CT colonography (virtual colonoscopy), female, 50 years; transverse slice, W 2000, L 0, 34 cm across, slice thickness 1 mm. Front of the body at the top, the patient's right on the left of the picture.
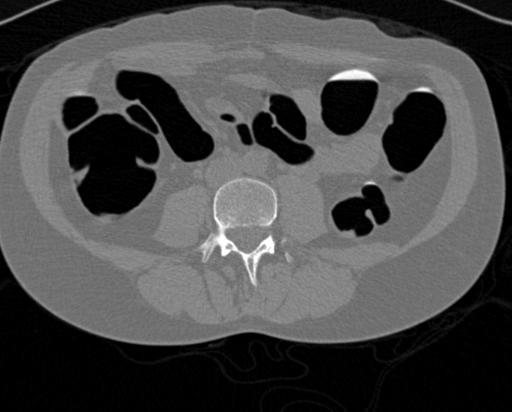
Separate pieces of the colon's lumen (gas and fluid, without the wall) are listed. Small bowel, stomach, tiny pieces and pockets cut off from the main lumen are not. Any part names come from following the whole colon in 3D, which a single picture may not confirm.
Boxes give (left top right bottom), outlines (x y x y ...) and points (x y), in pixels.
The fluid lies against the anterior wall of the bowel, so the patient is prone (lying on the front).
Height: about 2 cm above the top of the iliac crests. The open lumen of the colon shows in 6 places.
1. Cecum-ascending junction, on the patient's right: (63 97 97 128); 1.7 cm wide; no fluid.
2. Ascending colon near the cecum, on the patient's right: (68 114 158 213); 3.8 cm wide; no fluid.
3. Cecum-ascending junction, on the patient's right: outline (133 105 139 106 148 115 156 127 156 132 153 132 132 118 127 109); 0.9 cm wide; gas-filled, no fluid.
4. Transverse colon, on the patient's left: (321 69 376 134); 3.4 cm wide; fluid fills about 15%, tagged bright, near 910 HU, up to 9 mm deep, fluid at (330 69 375 81).
5. Descending colon, on the patient's left: outline (367 186 375 186 379 189 388 211 388 217 385 221 378 223 372 210 368 207 363 212 372 225 367 233 357 234 354 228 340 229 334 220 332 211 340 202 352 198 363 199 365 196 362 190); 1.9 cm wide; gas only.
6. Transverse colon, on the patient's left: (383 93 445 172); 3.3 cm wide; gas, with bright residue at its wall.